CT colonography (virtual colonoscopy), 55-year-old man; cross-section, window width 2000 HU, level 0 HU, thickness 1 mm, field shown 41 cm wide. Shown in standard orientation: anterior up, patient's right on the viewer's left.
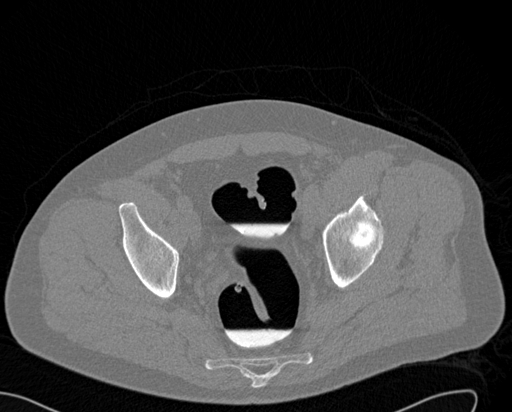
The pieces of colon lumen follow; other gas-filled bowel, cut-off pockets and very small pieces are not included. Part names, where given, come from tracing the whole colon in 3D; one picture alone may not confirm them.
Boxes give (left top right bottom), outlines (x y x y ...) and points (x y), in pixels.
The fluid lies against the back wall of the bowel, so the patient is supine.
Height: about 12 cm below the top of the iliac crests. Colon lumen: 2 pieces.
Colon, near the midline, at outline (272 167 285 170 294 184 290 196 295 201 295 207 290 213 289 224 282 233 270 237 243 234 215 210 213 195 223 186 237 183 246 189 247 198 256 199 263 211 267 202 257 190 258 173): 2.7 cm wide, fluid fills about 20%, tagged bright, near 860 HU, up to 14 mm deep, fluid at (229 221 289 237). Colon, near the midline, at (219 250 298 347): 3.2 cm wide, about 20% fluid, contrast-tagged, about 910 HU, up to 17 mm deep, fluid at (225 327 291 347).